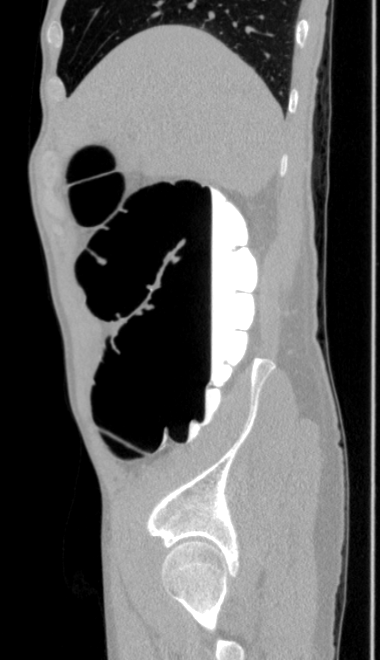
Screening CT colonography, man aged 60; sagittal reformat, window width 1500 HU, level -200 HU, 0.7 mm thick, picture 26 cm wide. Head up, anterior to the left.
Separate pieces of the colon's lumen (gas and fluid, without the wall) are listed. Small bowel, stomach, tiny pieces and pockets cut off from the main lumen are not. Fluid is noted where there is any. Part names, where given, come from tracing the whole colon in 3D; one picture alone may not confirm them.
Pixels: a box is [left, top, right, bottom], an outline [x, y, x, y, ...], a point [x, y].
Position: supine, as the fluid layers on the posterior side.
The plane lies 8 cm right of the midline. Colon lumen: 4 pieces.
| Part | Place | Width | Content |
| --- | --- | --- | --- |
| transverse colon | [67, 146, 114, 182] | 1.9 cm | gas |
| transverse colon | [69, 173, 123, 226] | 2.8 cm | gas |
| stretch from the right colic (hepatic) flexure to the cecum | [76, 181, 257, 450] | 7.3 cm | about 25% fluid, tagged (740 HU), up to 38 mm deep, fluid at [202, 187, 257, 420], [185, 424, 203, 441] and [160, 436, 167, 445] |
| cecum | outline [102, 435, 107, 436, 108, 438, 118, 442, 124, 447, 130, 449, 131, 451, 139, 454, 138, 457, 137, 455, 135, 457, 121, 457, 112, 450, 112, 448] | 0.7 cm | gas |